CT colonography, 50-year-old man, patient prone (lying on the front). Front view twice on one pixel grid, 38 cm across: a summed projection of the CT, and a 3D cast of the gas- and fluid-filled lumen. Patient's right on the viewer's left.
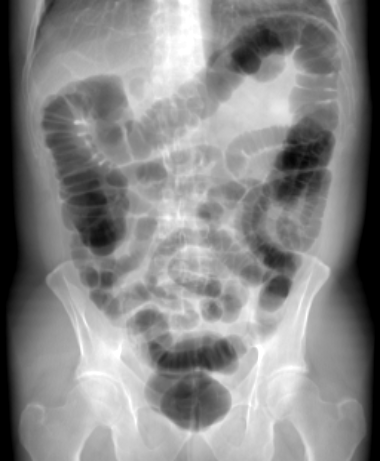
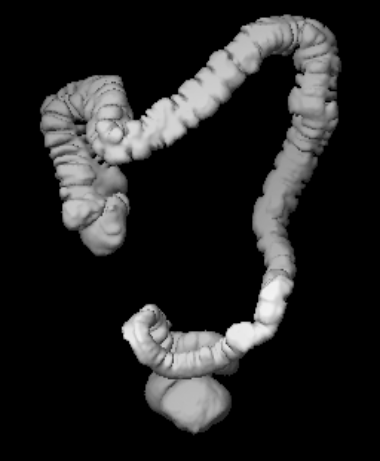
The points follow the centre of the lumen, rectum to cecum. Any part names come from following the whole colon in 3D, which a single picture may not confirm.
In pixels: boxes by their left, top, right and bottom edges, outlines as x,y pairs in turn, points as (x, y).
Rectum: (203, 425) to (191, 400) to (174, 382) to (181, 366).
Upper rectum or lowest sigmoid colon: (181, 366) to (209, 357) to (217, 350).
Sigmoid colon: (217, 350) to (184, 348) to (160, 339) to (144, 318) to (142, 340) to (161, 362) to (197, 362) to (230, 349) to (252, 334) to (275, 307) to (279, 288).
Junction of the sigmoid and descending colon: (279, 288) to (272, 293) to (283, 267) to (278, 254).
Descending colon: (278, 254) to (267, 220) to (283, 185) to (301, 150) to (318, 121) to (314, 89) to (316, 52).
Splenic flexure: (316, 52) to (287, 33) to (272, 35).
Transverse colon: (272, 35) to (244, 58) to (217, 85) to (189, 110) to (155, 130) to (121, 147) to (110, 127) to (114, 101) to (105, 98).
Right colic (hepatic) flexure: (105, 98) to (76, 107) to (62, 126).
Ascending colon: (62, 126) to (66, 134).
Cecum-ascending junction: (66, 134) to (81, 166).
Cecum: (81, 166) to (91, 202) to (96, 212).
Centerline length 144 cm. Gas 1,470 mL, fluid 20 mL. The lumen is widest in the cecum (4.2 cm). Above the iliac crests, the splenic flexure rises 21 cm and the hepatic flexure 14 cm.